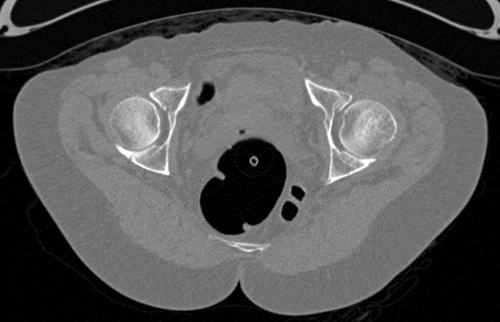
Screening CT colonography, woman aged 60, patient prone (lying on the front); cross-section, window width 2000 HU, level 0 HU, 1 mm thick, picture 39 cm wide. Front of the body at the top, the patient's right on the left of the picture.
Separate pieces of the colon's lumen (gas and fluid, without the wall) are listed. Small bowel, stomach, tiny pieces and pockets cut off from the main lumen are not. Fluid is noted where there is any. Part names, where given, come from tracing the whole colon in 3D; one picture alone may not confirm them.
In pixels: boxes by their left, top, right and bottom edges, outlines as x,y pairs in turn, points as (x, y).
The slice lies about 13 cm below the iliac crests. Colon lumen: 3 pieces.
1. Rectum near the sigmoid colon, near the midline: (l=200, t=139, r=285, b=233); 4.7 cm wide.
2. Sigmoid colon, on the patient's left: (l=282, t=202, r=297, b=220); 1.1 cm wide.
3. Sigmoid colon, on the patient's left: (l=292, t=186, r=303, b=199); 0.7 cm wide.